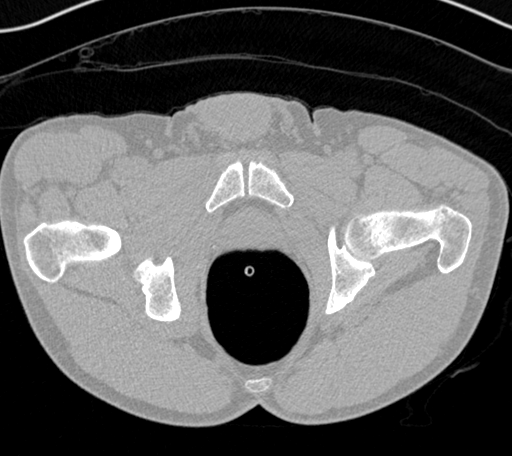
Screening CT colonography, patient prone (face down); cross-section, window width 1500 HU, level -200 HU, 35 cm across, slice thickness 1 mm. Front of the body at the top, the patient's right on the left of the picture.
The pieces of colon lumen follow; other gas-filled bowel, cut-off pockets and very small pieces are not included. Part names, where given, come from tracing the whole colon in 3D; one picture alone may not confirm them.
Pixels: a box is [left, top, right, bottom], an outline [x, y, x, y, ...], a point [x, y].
Height: about 17 cm below the iliac crests. The open lumen of the colon shows in one place.
1. Rectum, across the midline: [207, 251, 308, 364]; 6.8 cm wide; filled with gas.